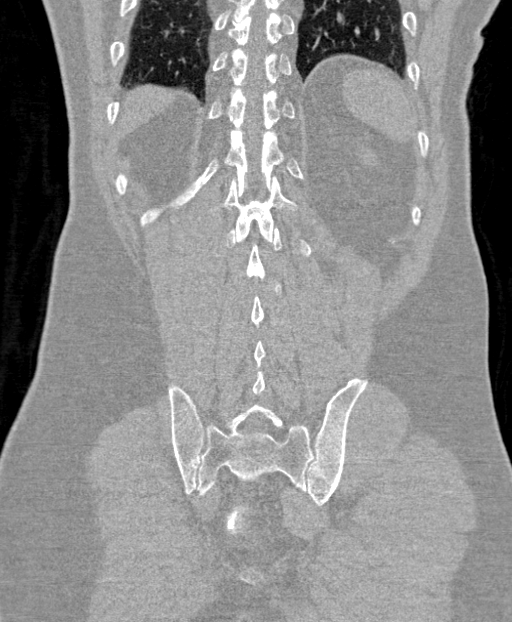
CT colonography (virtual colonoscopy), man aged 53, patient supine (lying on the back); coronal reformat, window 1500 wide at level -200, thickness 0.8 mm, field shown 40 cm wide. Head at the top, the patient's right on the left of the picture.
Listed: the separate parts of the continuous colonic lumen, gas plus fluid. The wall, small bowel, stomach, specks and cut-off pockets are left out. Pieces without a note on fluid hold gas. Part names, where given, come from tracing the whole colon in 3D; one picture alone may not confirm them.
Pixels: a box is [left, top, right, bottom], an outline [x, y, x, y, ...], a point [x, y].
One piece of colon lumen.
Rectum at [227, 504, 243, 534]: 1.2 cm wide, filled with fluid, tagged (340 HU).